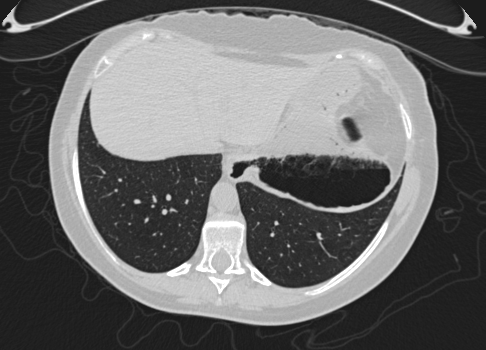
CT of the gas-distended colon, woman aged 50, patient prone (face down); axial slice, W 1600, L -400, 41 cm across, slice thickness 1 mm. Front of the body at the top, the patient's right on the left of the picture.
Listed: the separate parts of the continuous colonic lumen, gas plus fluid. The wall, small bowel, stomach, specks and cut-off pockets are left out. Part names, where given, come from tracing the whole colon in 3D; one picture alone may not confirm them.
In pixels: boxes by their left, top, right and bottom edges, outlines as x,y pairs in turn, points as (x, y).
Level: about 21 cm above the iliac crests. Colon lumen: one piece.
1. Colonic loop, on the patient's left: (l=344, t=119, r=358, b=139); 0.6 cm wide; gas only.